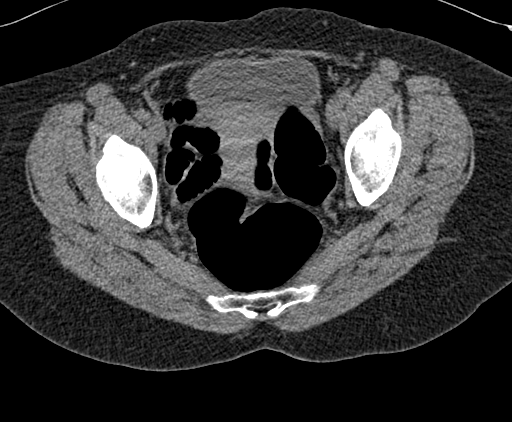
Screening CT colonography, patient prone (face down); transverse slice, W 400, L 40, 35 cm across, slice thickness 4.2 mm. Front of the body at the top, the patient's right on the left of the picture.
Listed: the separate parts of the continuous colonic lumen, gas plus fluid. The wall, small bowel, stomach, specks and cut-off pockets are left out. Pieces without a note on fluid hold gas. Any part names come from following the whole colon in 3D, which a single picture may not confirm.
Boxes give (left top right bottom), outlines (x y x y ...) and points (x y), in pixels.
The slice lies about 10 cm below the top of the iliac crests. The open lumen of the colon shows in 2 places.
1. Rectum near the sigmoid colon, across the midline: (189 193 320 289); 4.7 cm wide.
2. Sigmoid colon, near the midline: (275 116 334 202); 2.9 cm wide.